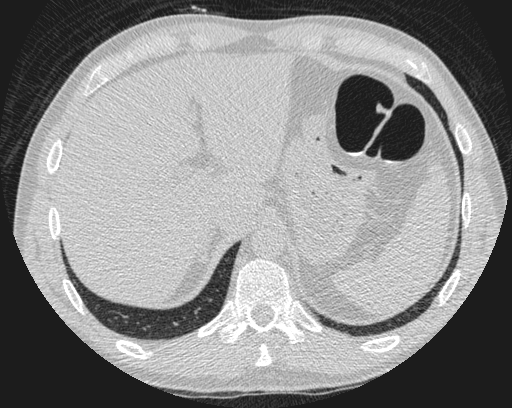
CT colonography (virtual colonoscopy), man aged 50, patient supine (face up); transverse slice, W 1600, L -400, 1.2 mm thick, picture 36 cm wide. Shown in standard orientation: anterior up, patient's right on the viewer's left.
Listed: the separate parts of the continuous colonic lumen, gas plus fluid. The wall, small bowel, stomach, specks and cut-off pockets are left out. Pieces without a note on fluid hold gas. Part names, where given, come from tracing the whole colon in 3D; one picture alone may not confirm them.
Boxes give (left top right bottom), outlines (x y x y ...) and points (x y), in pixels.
Height: about 17 cm above the top of the iliac crests. 2 separate pieces of colon lumen.
Left colic (splenic) flexure running into the transverse colon, on the patient's left, at (336 75 392 151): 2.9 cm wide, gas, with bright residue at its wall. Left colic (splenic) flexure, on the patient's left, at outline (405 104 416 108 423 119 423 138 417 151 404 159 389 159 382 157 380 145 375 155 367 154 366 152 392 116 393 111): 2.9 cm wide.